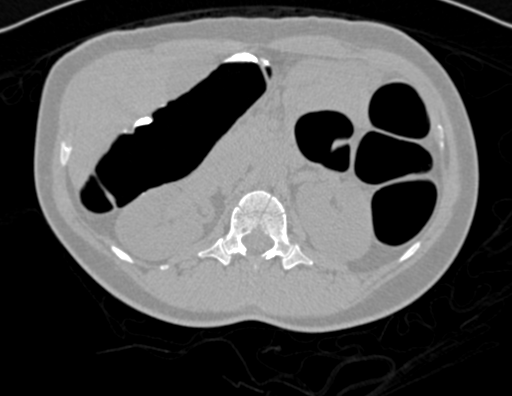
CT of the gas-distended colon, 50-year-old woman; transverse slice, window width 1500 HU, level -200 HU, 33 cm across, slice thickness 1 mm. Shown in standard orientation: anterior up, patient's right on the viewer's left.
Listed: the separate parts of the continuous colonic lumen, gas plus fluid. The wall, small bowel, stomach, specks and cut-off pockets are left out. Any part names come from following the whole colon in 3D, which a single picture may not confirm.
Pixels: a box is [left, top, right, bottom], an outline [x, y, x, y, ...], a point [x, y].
Position: prone, as the fluid layers on the anterior side.
The slice lies about 9 cm above the top of the iliac crests. Colon lumen: 6 pieces.
| Part | Side | Place | Width | Content |
| --- | --- | --- | --- | --- |
| right colic (hepatic) flexure | on the patient's right | outline [90, 177, 93, 177, 97, 182, 104, 196, 111, 205, 110, 209, 106, 211, 97, 212, 89, 209, 83, 203, 81, 198, 81, 192, 87, 182, 90, 180] | 1.4 cm | filled with gas |
| transverse colon running into the right colic (hepatic) flexure | on the patient's right | outline [240, 53, 267, 62, 258, 64, 265, 84, 263, 92, 187, 174, 149, 187, 118, 206, 96, 172, 112, 145, 121, 135, 132, 135, 137, 120, 148, 117, 152, 123, 154, 112, 189, 92, 226, 59] | 4.4 cm | 5% of it is fluid, contrast-tagged, about 1030 HU, up to 8 mm deep, fluid at [224, 53, 266, 65] and [135, 117, 151, 127] |
| sigmoid colon | on the patient's left | [295, 111, 352, 170] | 2.5 cm | gas only |
| sigmoid colon | on the patient's left | [355, 132, 431, 183] | 3.0 cm | filled with gas |
| transverse colon | on the patient's left | [369, 83, 428, 137] | 3.1 cm | gas-filled, no fluid |
| descending colon | on the patient's left | [372, 181, 436, 244] | 3.5 cm | filled with gas |